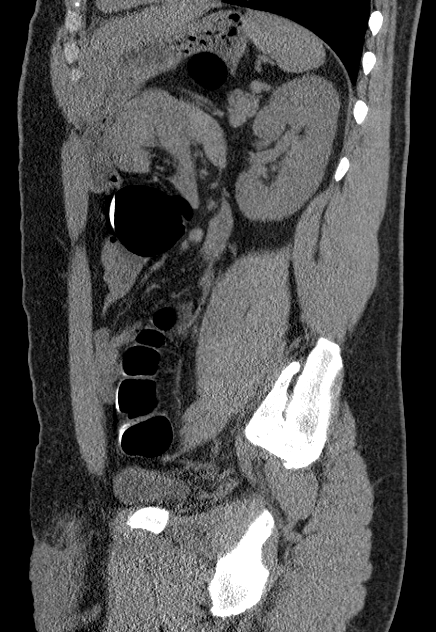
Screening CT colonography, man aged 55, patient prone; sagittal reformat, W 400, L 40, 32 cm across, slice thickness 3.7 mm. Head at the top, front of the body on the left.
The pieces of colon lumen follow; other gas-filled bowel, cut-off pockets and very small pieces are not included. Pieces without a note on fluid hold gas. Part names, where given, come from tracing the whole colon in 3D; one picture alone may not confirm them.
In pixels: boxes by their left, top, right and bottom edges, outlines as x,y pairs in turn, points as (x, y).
The plane lies 6 cm left of the midline. The open lumen of the colon shows in 7 places.
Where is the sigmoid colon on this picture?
(l=116, t=380, r=153, b=413), 2.1 cm wide, almost all gas; (l=122, t=418, r=170, b=455), 2.5 cm wide, gas, with bright residue at its wall; (l=125, t=347, r=156, b=373), 1.8 cm wide; (l=140, t=331, r=160, b=344), 0.9 cm wide; (l=157, t=312, r=170, b=325), 0.8 cm wide.
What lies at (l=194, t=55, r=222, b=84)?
Left colic (splenic) flexure, 1.8 cm wide.
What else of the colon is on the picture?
Transverse colon, (l=116, t=186, r=179, b=255), 4.2 cm wide, gas, with bright residue at its wall.